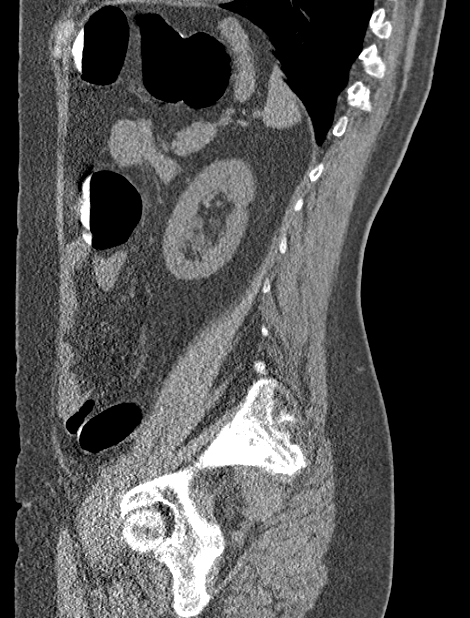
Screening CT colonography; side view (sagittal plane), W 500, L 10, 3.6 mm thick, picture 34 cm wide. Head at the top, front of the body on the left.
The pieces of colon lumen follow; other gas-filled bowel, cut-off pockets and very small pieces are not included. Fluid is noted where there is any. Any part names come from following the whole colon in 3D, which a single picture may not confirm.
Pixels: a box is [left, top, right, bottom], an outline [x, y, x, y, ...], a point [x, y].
Position: prone (face down), as the fluid layers on the front side.
The plane lies 4 cm left of the midline. 4 separate pieces of colon lumen.
Colon at [73, 8, 127, 82]: 3.6 cm wide, fluid fills about 10%, tagged (770 HU), up to 9 mm deep, fluid at [73, 30, 85, 70]. Colon at outline [120, 406, 130, 406, 139, 414, 138, 421, 130, 431, 117, 442, 104, 447, 90, 449, 83, 446, 81, 443, 82, 434, 79, 433, 83, 432, 84, 427, 95, 417, 111, 408]: 2.2 cm wide. Colon at [80, 172, 140, 246]: 4.2 cm wide, about 20% fluid, contrast-tagged, about 340 HU, up to 11 mm deep, fluid at [80, 176, 94, 244]. Colon at [143, 16, 227, 106]: 4.3 cm wide.